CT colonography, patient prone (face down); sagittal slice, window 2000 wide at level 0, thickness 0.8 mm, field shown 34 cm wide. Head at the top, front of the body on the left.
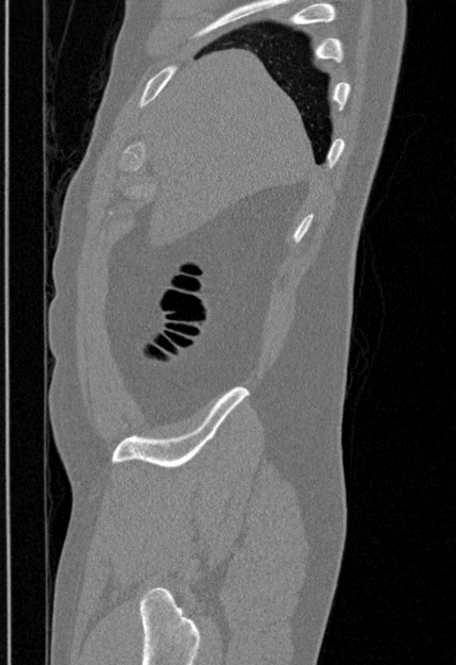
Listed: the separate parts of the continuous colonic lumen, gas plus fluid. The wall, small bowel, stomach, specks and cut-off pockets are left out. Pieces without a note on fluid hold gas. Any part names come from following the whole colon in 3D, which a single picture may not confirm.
Boxes give (left top right bottom), outlines (x y x y ...) and points (x y), in pixels.
The plane lies 13 cm right of the midline. The open lumen of the colon shows in 7 places.
1. Cecum: (148 346 164 358); 0.6 cm wide.
2. Cecum: (156 335 175 352); 0.7 cm wide.
3. Upper cecum or lowest ascending colon: (161 290 204 320); 1.9 cm wide.
4. Cecum near the ascending colon: (165 331 191 346); 0.7 cm wide.
5. Upper cecum or lowest ascending colon: (166 323 198 334); 0.6 cm wide.
6. Ascending colon: outline (181 275 195 279 199 284 198 288 192 291 191 289 176 286 172 281 175 277); 0.9 cm wide.
7. Ascending colon near the hepatic flexure: (181 265 201 274); 0.7 cm wide.